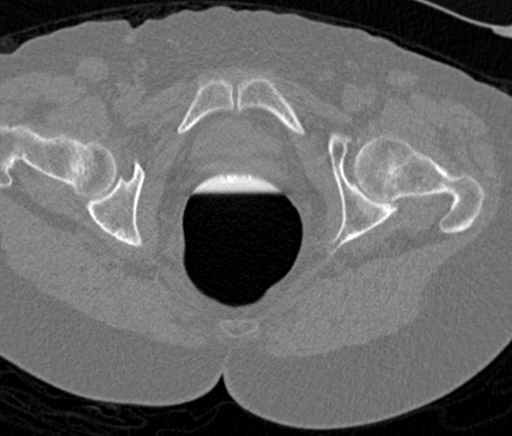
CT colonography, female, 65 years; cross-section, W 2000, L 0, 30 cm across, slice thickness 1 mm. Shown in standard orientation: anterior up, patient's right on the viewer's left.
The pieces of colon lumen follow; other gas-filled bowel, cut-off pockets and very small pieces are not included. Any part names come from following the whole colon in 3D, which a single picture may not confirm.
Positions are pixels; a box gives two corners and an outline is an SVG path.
Position: prone (face down), as the fluid layers on the anterior side.
The slice lies about 14 cm below the iliac crests. One piece of colon lumen.
| Part | Side | Place | Width | Content |
| --- | --- | --- | --- | --- |
| rectum | near the midline | x1=183 y1=172 x2=301 y2=304 | 6.7 cm | fluid fills about 10%, tagged bright, near 730 HU, up to 14 mm deep, fluid at x1=193 y1=172 x2=282 y2=195 |